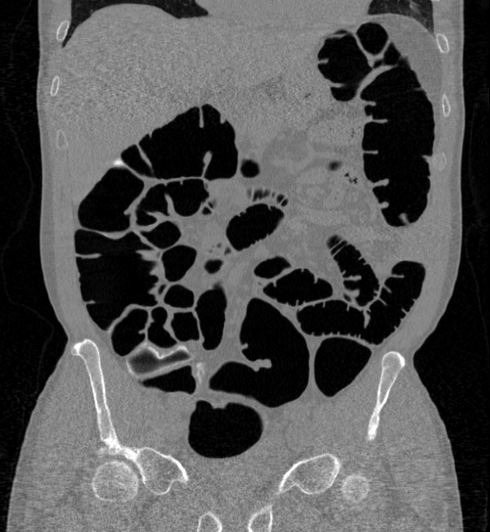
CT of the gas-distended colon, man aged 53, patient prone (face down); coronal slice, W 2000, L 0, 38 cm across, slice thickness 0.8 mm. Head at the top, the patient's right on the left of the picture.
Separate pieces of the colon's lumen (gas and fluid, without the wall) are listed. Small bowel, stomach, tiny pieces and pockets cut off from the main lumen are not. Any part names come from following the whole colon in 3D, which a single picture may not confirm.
Pixels: a box is [left, top, right, bottom], an outline [x, y, x, y, ...], a point [x, y].
The open lumen of the colon shows in 10 places.
| Part | Side | Place | Width | Content |
| --- | --- | --- | --- | --- |
| colonic loop | on the patient's right | [75, 230, 157, 328] | 4.4 cm | no fluid |
| colonic loop | on the patient's right | [79, 169, 143, 231] | 3.2 cm | no fluid |
| colonic loop | on the patient's right | outline [206, 104, 219, 114, 220, 124, 227, 122, 233, 130, 236, 166, 231, 176, 205, 177, 213, 155, 210, 149, 203, 154, 200, 175, 157, 177, 141, 173, 124, 161, 122, 153, 135, 145, 153, 174, 141, 140, 146, 135, 151, 138, 155, 130, 194, 107, 198, 108, 198, 126, 203, 128, 202, 106] | 4.1 cm | gas, with bright residue at its wall |
| colonic loop | near the midline | [189, 401, 261, 457] | 3.7 cm | gas only |
| colonic loop | near the midline | outline [252, 299, 269, 304, 286, 318, 303, 338, 308, 352, 304, 389, 297, 397, 275, 406, 250, 394, 210, 386, 213, 376, 229, 362, 256, 372, 272, 366, 270, 358, 252, 360, 243, 353, 248, 343, 242, 343, 240, 335] | 3.6 cm | no fluid |
| colonic loop | near the midline | [241, 161, 257, 176] | 1.1 cm | gas-filled, no fluid |
| colonic loop | on the patient's left | [315, 338, 370, 395] | 3.5 cm | gas-filled, no fluid |
| colonic loop | on the patient's left | outline [347, 35, 354, 39, 371, 69, 354, 84, 357, 85, 354, 94, 343, 100, 337, 99, 331, 88, 342, 88, 346, 84, 334, 82, 325, 77, 318, 65, 327, 63, 329, 58, 319, 58, 318, 55, 326, 40, 340, 39] | 3.0 cm | no fluid |
| colonic loop | on the patient's left | [357, 24, 386, 53] | 2.0 cm | no fluid |
| colonic loop | on the patient's left | [361, 45, 433, 225] | 3.8 cm | filled with gas |